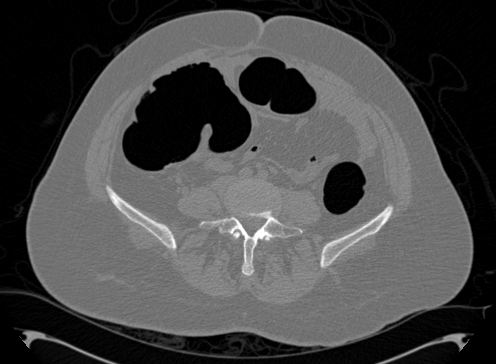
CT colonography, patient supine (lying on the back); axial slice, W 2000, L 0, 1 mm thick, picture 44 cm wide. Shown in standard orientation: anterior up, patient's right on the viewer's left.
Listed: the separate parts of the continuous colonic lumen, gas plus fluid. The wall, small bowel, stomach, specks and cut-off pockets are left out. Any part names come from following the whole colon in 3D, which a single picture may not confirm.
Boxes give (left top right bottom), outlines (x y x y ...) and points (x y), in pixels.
Level: about 1 cm below the iliac crests. The open lumen of the colon shows in 3 places.
1. Stretch from the ascending colon to the cecum, on the patient's right: outline (200 63 208 63 217 70 247 111 250 130 244 141 230 150 212 150 209 140 213 129 207 122 200 130 196 148 185 158 154 170 132 163 125 155 123 138 126 130 138 122 136 108 145 94 156 90 153 83 157 79); 5.7 cm wide; gas only.
2. Sigmoid colon, near the midline: (239 57 315 113); 3.7 cm wide; no fluid.
3. Junction of the sigmoid and descending colon, on the patient's left: (324 162 364 213); 3.3 cm wide; no fluid.